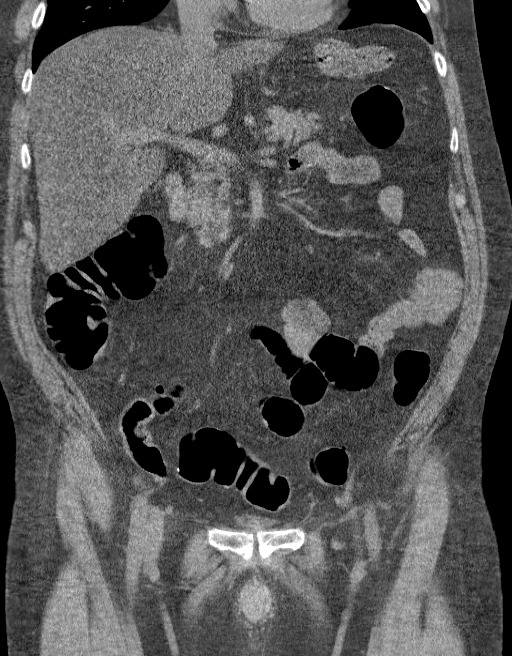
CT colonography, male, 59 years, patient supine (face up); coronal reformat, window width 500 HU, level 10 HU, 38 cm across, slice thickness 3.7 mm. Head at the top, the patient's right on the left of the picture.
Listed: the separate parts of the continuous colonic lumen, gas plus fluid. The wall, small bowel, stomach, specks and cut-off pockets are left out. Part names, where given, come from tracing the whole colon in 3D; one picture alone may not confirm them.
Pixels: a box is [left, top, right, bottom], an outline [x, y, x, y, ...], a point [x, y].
Colon lumen: 10 pieces.
1. Colonic loop, on the patient's right: outline [56, 274, 60, 275, 62, 286, 66, 290, 92, 296, 97, 300, 90, 300, 87, 305, 90, 308, 100, 308, 104, 312, 99, 317, 95, 317, 89, 310, 84, 315, 89, 332, 95, 333, 103, 326, 106, 327, 102, 343, 90, 356, 91, 362, 85, 367, 74, 366, 70, 362, 71, 353, 60, 350, 66, 340, 50, 334, 50, 330, 54, 332, 56, 327, 48, 320, 47, 311, 67, 298, 64, 293, 53, 294, 49, 287, 50, 278]; 2.4 cm wide; filled with gas.
2. Colonic loop, on the patient's right: [66, 269, 92, 288]; 0.6 cm wide; no fluid.
3. Colonic loop, on the patient's right: outline [87, 258, 94, 265, 98, 273, 107, 281, 108, 285, 113, 290, 114, 293, 108, 293, 90, 273, 86, 272, 79, 267, 78, 263, 84, 261]; 0.8 cm wide; filled with gas.
4. Colonic loop, on the patient's right: outline [142, 217, 153, 218, 158, 225, 162, 235, 159, 255, 164, 265, 160, 274, 157, 273, 155, 261, 145, 265, 143, 275, 152, 281, 152, 287, 143, 295, 133, 298, 123, 292, 116, 280, 110, 279, 109, 272, 96, 254, 109, 241, 115, 240, 122, 256, 124, 248, 121, 235, 139, 243, 141, 235, 130, 224]; 2.3 cm wide; gas only.
5. Colonic loop, on the patient's right: [180, 429, 243, 483]; 2.5 cm wide; no fluid.
6. Colonic loop, near the midline: [238, 461, 253, 487]; 0.6 cm wide; gas only.
7. Colonic loop, near the midline: outline [260, 471, 266, 471, 267, 483, 270, 488, 277, 485, 277, 480, 280, 477, 284, 479, 287, 486, 285, 499, 274, 508, 252, 502, 247, 497, 248, 491]; 1.6 cm wide; filled with gas.
8. Colonic loop, on the patient's left: [318, 448, 346, 484]; 1.9 cm wide; gas-filled, no fluid.
9. Colonic loop, on the patient's left: [352, 87, 401, 147]; 2.9 cm wide; gas only.
10. Colonic loop, on the patient's left: [395, 352, 428, 402]; 2.2 cm wide; gas-filled, no fluid.